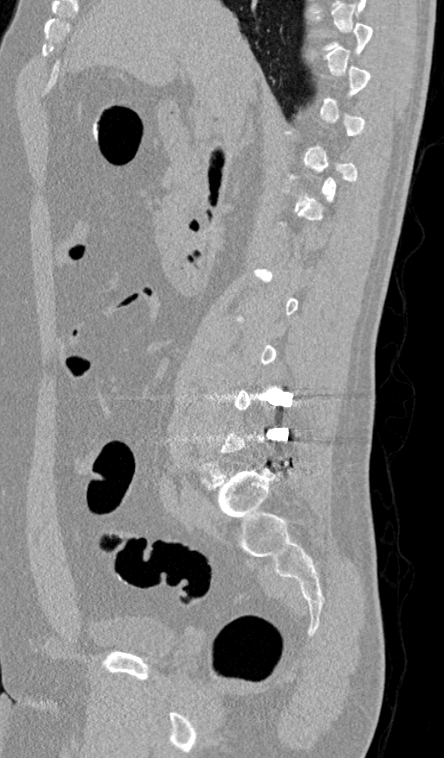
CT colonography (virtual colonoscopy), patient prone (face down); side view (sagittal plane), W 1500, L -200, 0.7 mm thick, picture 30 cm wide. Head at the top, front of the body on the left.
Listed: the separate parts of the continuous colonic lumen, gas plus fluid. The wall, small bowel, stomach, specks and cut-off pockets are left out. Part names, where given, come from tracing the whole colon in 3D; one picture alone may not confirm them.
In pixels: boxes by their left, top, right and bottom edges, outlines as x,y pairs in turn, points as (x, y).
The plane lies 3 cm right of the midline. Colon lumen: 5 pieces.
Sigmoid colon at (l=87, t=441, r=134, b=513): 2.4 cm wide, gas-filled, no fluid. Transverse colon at (l=93, t=106, r=142, b=164): 3.0 cm wide, 5% of it is fluid, tagged bright, near 500 HU, up to 5 mm deep, fluid at (l=93, t=121, r=99, b=135). Sigmoid colon at (l=101, t=537, r=118, b=549): 0.5 cm wide, gas only. Sigmoid colon at outline (141,538,145,540,141,552,143,562,151,557,153,545,158,540,165,544,179,544,189,551,200,553,210,569,205,592,190,596,183,589,189,584,185,577,175,584,169,584,168,575,163,570,159,572,159,581,151,586,136,586,123,579,115,568,118,552,125,548,129,540): 2.1 cm wide, gas-filled, no fluid. Rectum at (l=213, t=616, r=281, b=680): 4.1 cm wide, no fluid.